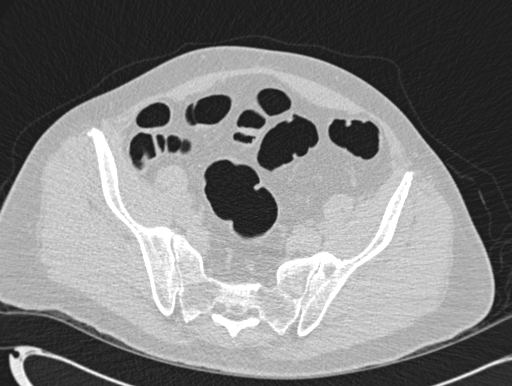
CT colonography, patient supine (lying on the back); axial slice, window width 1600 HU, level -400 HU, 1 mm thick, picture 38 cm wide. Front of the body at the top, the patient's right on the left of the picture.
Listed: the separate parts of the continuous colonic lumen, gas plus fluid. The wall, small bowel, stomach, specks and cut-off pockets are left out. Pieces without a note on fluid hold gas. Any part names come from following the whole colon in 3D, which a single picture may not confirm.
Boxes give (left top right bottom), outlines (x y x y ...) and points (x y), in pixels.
Height: about 7 cm below the top of the iliac crests. The open lumen of the colon shows in 3 places.
| Part | Side | Place | Width |
| --- | --- | --- | --- |
| sigmoid colon near the rectum | near the midline | (205 160 276 236) | 3.4 cm |
| sigmoid colon | near the midline | outline (294 115 309 121 314 126 317 135 316 142 309 145 302 155 298 155 294 151 291 154 291 160 271 169 264 167 258 161 263 139 278 124 290 123 294 119) | 2.4 cm |
| sigmoid colon | on the patient's left | (329 120 378 158) | 2.4 cm |
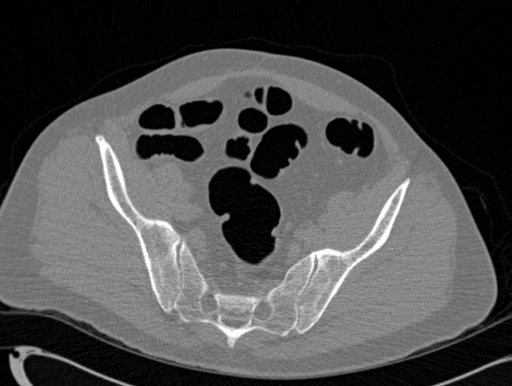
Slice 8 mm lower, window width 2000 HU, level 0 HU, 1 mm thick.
3 separate pieces of colon lumen.
| Part | Side | Place | Width |
| --- | --- | --- | --- |
| sigmoid colon near the rectum | near the midline | (209 168 279 263) | 3.6 cm |
| sigmoid colon | near the midline | outline (281 125 293 125 300 128 305 134 305 144 302 146 296 138 293 143 297 149 295 157 289 156 287 165 280 167 274 176 265 177 252 169 251 161 263 136 270 129) | 2.4 cm |
| sigmoid colon | on the patient's left | (326 119 372 156) | 2.0 cm |
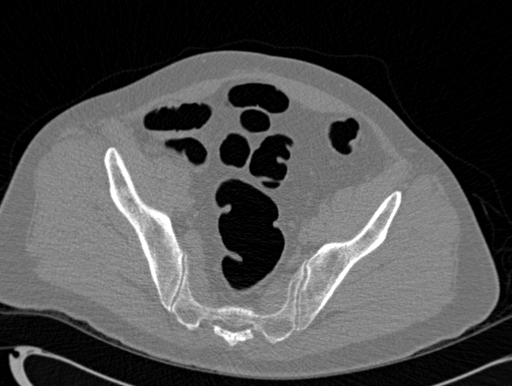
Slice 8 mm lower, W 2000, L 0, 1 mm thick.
The open lumen of the colon shows in 3 places.
| Part | Side | Place | Width |
| --- | --- | --- | --- |
| sigmoid colon near the rectum | near the midline | (216 180 283 288) | 3.7 cm |
| sigmoid colon | near the midline | (250 135 291 179) | 1.9 cm |
| sigmoid colon | on the patient's left | (330 118 358 153) | 1.6 cm |